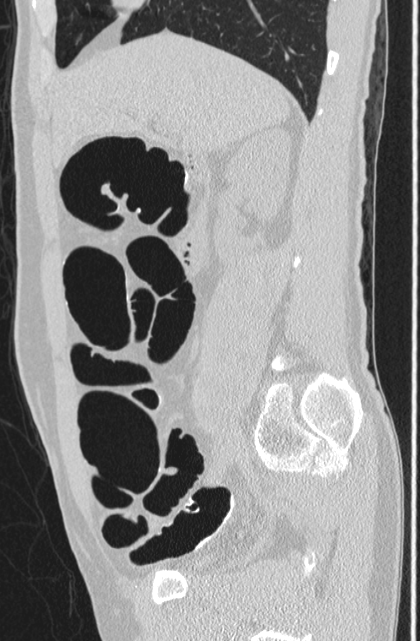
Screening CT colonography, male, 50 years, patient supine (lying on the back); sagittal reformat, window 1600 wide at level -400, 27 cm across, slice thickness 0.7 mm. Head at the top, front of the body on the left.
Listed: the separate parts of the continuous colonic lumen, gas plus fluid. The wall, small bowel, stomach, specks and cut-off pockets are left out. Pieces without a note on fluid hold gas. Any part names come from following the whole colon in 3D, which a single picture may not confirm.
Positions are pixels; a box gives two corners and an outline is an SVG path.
The plane lies 5 cm right of the midline. Colon lumen: 3 pieces.
Hepatic flexure running into the ascending colon at x1=60 y1=137 x2=187 y2=236: 3.5 cm wide. Transverse colon at x1=63 y1=248 x2=129 y2=350: 3.9 cm wide. Cecum at x1=78 y1=391 x2=158 y2=508: 4.8 cm wide.